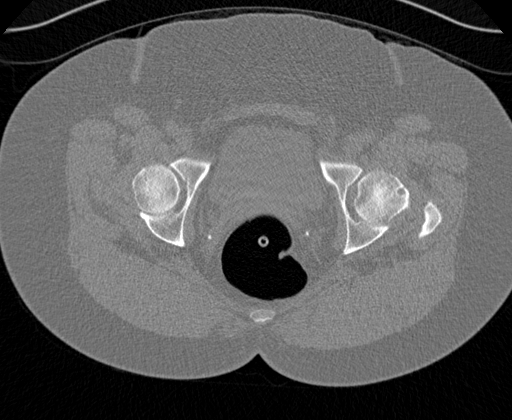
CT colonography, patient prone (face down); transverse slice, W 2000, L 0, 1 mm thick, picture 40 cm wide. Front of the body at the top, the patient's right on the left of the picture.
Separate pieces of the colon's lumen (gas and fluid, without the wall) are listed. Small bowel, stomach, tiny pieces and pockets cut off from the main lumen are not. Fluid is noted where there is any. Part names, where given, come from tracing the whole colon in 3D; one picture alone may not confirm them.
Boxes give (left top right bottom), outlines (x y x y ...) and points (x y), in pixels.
Level: about 12 cm below the top of the iliac crests. One piece of colon lumen.
| Part | Side | Place | Width |
| --- | --- | --- | --- |
| rectum near the sigmoid colon | near the midline | (222 216 306 299) | 4.4 cm |